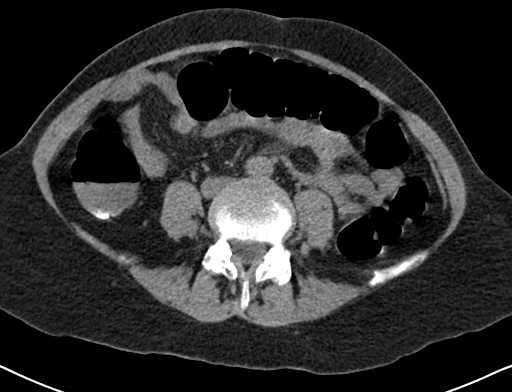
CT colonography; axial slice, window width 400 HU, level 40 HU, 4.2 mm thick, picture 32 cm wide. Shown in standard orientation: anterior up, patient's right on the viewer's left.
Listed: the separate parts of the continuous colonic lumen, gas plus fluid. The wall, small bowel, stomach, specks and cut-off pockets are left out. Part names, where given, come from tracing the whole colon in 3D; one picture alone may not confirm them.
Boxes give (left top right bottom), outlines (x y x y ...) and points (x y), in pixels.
Position: supine (face up), as the fluid layers on the posterior side.
The slice lies at the top of the iliac crests. The open lumen of the colon shows in 7 places.
| Part | Side | Place | Width | Content |
| --- | --- | --- | --- | --- |
| ascending colon near the right colic (hepatic) flexure | on the patient's right | (73 132 140 217) | 3.9 cm | 45% of it is fluid, untagged (40 HU), up to 26 mm deep, fluid at (73 176 140 217) |
| transverse colon | on the patient's right | (179 64 226 119) | 2.5 cm | gas-filled, no fluid |
| transverse colon | on the patient's left | outline (233 49 245 51 247 59 252 54 268 58 273 67 278 61 289 62 321 71 328 78 346 80 365 91 365 103 373 100 375 109 349 131 344 130 344 122 336 128 326 126 322 108 315 115 309 111 304 117 289 114 286 104 279 114 270 115 267 110 252 114 245 102 237 105 233 101 233 87 226 83 217 66 221 55) | 2.9 cm | gas-filled, no fluid |
| descending colon near the sigmoid colon | on the patient's left | outline (356 222 359 222 362 225 364 232 363 234 366 239 374 246 378 246 378 250 373 254 351 254 344 252 340 248 340 235 345 229) | 1.6 cm | gas-filled, no fluid |
| transverse colon | on the patient's left | (368 122 402 166) | 2.1 cm | gas only |
| junction of the sigmoid and descending colon | on the patient's left | outline (378 211 384 212 389 219 399 228 399 232 397 235 384 241 381 240 379 229 380 224 378 221 375 223 375 217) | 1.1 cm | no fluid |
| junction of the sigmoid and descending colon | on the patient's left | (393 182 424 218) | 1.5 cm | gas only |